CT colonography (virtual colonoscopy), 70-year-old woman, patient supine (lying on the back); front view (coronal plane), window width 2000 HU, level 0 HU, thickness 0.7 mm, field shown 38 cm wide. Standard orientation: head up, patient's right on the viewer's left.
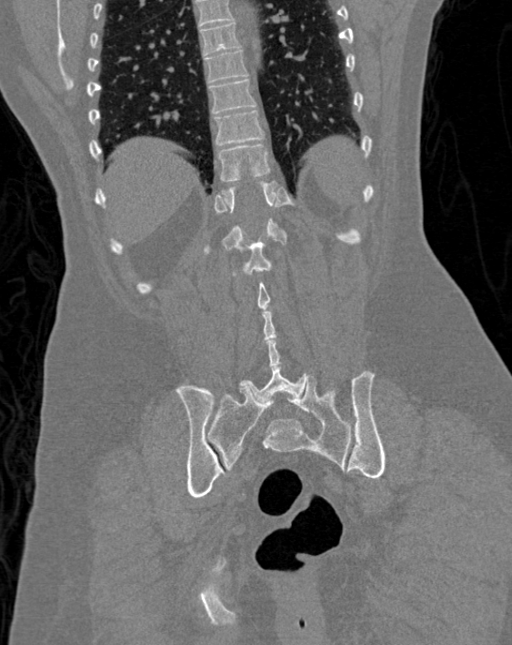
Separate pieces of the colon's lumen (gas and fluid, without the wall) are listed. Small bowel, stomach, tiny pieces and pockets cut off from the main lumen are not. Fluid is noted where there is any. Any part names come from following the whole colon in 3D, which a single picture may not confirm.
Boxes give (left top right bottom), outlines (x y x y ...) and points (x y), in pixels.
Colon lumen: 2 pieces.
1. Rectum: outline (314 497 325 500 341 524 337 544 317 554 296 552 294 557 302 563 296 569 263 568 256 558 263 541 276 530 289 529 296 516 310 506); 3.4 cm wide.
2. Upper rectum or lowest sigmoid colon: (259 469 301 514); 2.6 cm wide.